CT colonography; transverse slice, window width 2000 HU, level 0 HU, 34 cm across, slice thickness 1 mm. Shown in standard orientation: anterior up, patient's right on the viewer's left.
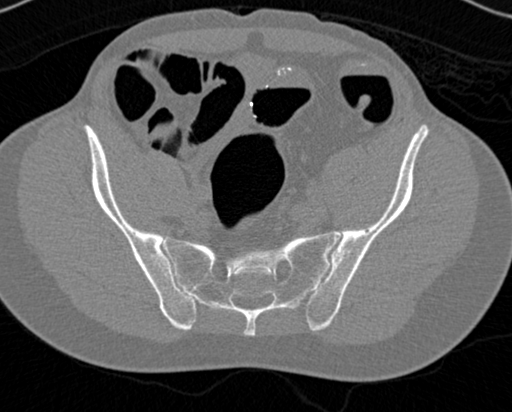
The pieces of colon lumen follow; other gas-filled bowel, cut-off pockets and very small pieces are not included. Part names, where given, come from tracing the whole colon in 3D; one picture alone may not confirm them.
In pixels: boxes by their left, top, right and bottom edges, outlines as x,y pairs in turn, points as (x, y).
Patient prone (lying on the front): fluid settles along the anterior wall.
The slice lies about 7 cm below the top of the iliac crests. 3 separate pieces of colon lumen.
1. Sigmoid colon near the rectum, near the midline: (l=211, t=134, r=283, b=226); 4.5 cm wide; filled with gas.
2. Sigmoid colon, near the midline: (l=252, t=64, r=311, b=125); 3.0 cm wide; 40% of it is fluid, not tagged, about 50 HU, up to 18 mm deep, fluid at (l=258, t=64, r=311, b=90).
3. Sigmoid colon near the descending colon, on the patient's left: (l=340, t=54, r=392, b=122); 2.5 cm wide; fluid fills about 35%, untagged (40 HU), up to 17 mm deep, fluid at (l=340, t=54, r=389, b=78).